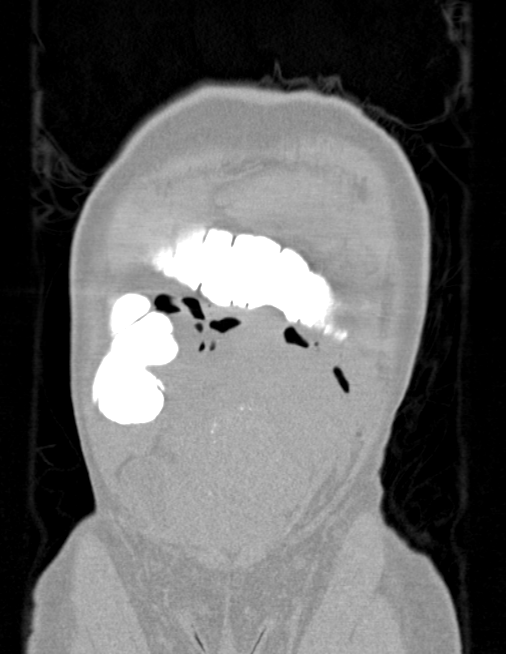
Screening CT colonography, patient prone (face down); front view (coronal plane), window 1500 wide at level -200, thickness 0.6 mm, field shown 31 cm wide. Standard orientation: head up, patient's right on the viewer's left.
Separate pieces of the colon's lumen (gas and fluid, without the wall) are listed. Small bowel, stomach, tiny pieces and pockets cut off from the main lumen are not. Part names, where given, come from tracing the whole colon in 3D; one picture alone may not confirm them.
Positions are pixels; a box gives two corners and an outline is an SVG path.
Colon lumen: 2 pieces.
1. Colonic loop, on the patient's right: x1=93 y1=294 x2=178 y2=423; 3.7 cm wide; fluid-filled, almost no gas, contrast-tagged, about 1210 HU.
2. Colonic loop, across the midline: outline M200 230L226 231L235 238L263 236L282 249L297 253L309 271L323 278L329 288L333 303L323 323L330 325V331L326 332L322 325L288 320L280 308L271 304L253 308L221 306L199 287L193 289L168 276L153 263L162 249H173L179 240Z; 4.4 cm wide; filled with fluid, tagged bright, near 1030 HU.